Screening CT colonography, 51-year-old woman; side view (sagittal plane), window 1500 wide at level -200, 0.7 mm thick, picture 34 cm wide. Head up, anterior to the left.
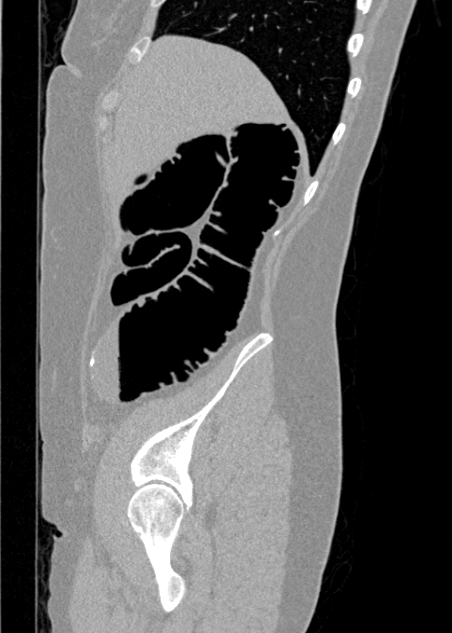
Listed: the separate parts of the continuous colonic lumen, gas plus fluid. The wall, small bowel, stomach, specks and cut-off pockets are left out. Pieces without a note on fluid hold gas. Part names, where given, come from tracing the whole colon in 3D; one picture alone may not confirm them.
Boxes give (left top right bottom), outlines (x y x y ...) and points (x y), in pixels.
Position: prone (lying on the front), as the fluid layers on the anterior side.
The plane lies 10 cm right of the midline. Colon lumen: 3 pieces.
Cecum near the ascending colon at outline (200 248 248 272 235 326 224 331 224 341 215 351 202 348 207 358 201 362 196 359 196 368 189 359 183 360 191 370 183 370 188 375 185 380 179 381 171 370 171 383 160 381 157 388 142 390 133 399 101 397 90 378 92 352 112 322 119 321 121 314 130 313 135 304 142 307 146 298 156 302 159 294 171 286 180 291 177 281 183 276 214 290 189 270 195 268 196 260 208 265 198 256): 5.6 cm wide, about 15% fluid, untagged (30 HU), up to 24 mm deep, fluid at (90 320 121 399). Transverse colon at outline (206 135 224 138 228 161 214 151 224 170 221 183 202 214 183 227 149 228 138 234 124 229 120 214 126 198 154 180 167 161 173 165 173 157 180 160 182 155 177 150 182 143): 4.3 cm wide. Hepatic flexure running into the ascending colon at outline (250 123 284 124 280 128 283 132 288 129 293 136 298 163 290 166 295 170 293 178 280 178 293 182 289 200 281 206 272 198 267 201 275 206 276 217 269 228 260 232 262 237 248 266 201 242 200 235 207 224 227 233 210 218 222 216 213 207 220 192 228 186 228 175 239 159 238 155 233 156 231 139 239 133 236 128): 4.1 cm wide.